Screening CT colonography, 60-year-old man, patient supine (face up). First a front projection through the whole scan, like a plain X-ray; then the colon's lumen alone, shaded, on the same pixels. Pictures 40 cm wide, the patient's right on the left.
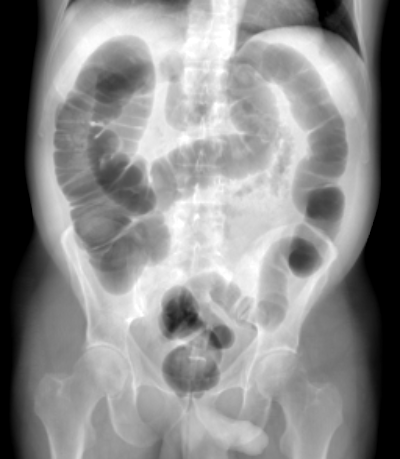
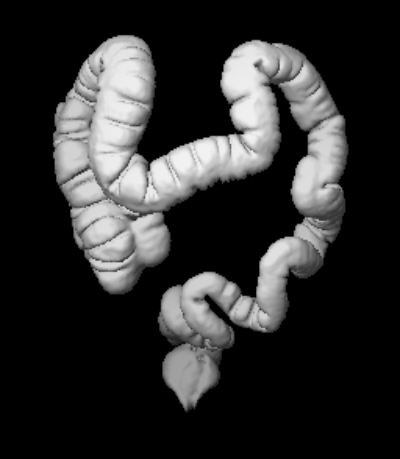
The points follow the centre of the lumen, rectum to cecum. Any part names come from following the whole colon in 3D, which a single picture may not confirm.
Boxes give (left top right bottom), outlines (x y x y ...) and points (x y), in pixels.
Rectum: (187 402) to (182 370) to (191 378) to (192 361).
Rectosigmoid region: (192 361) to (187 325) to (175 317).
Sigmoid colon: (175 317) to (178 301) to (186 322) to (212 335) to (225 338) to (207 323) to (194 291) to (225 295) to (254 317) to (275 308) to (270 274) to (293 250) to (301 257).
Sigmoid-descending junction: (301 257) to (301 263) to (315 231) to (324 216).
Descending colon: (324 216) to (326 204) to (308 188) to (327 160) to (329 130) to (310 100) to (302 86).
Left colic (splenic) flexure: (302 86) to (280 64) to (248 62).
Transverse colon: (248 62) to (253 94) to (261 132) to (241 159) to (204 166) to (171 185) to (135 190) to (108 164) to (114 126) to (126 87) to (129 79).
Hepatic flexure: (129 79) to (116 66) to (100 86).
Ascending colon: (100 86) to (80 114) to (80 151) to (96 185) to (104 191).
Cecum-ascending junction: (104 191) to (113 223).
Cecum: (113 223) to (140 243).
The colon measures 171 cm along its middle. Lumen volume: 2,310 mL gas, 80 mL fluid. Widest in the cecum-ascending junction, 4.7 cm. Above the iliac crests, the splenic flexure rises 15 cm and the hepatic flexure 15 cm.